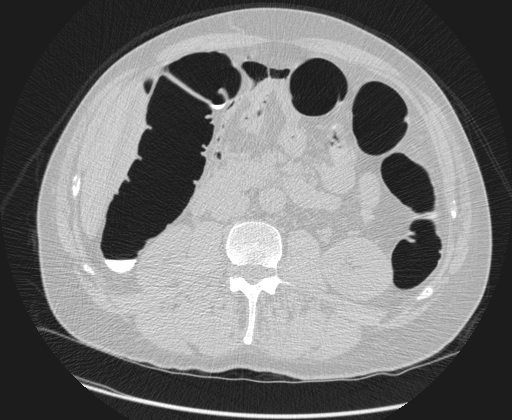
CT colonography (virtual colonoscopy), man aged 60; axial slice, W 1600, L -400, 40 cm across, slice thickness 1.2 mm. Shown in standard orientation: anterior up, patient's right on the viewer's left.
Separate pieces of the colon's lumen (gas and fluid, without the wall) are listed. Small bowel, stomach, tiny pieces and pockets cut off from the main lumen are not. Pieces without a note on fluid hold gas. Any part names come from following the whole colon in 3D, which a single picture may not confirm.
Positions are pixels; a box gives two corners and an outline is an SVG path.
Position: supine (lying on the back), as the fluid layers on the posterior side.
Height: about 5 cm above the iliac crests. 6 separate pieces of colon lumen.
1. Transverse colon running into the hepatic flexure, on the patient's right: outline M161 76L207 105L211 111L203 117L210 119L212 133L208 143L200 145L204 149L199 152L204 158L202 171L192 180L193 191L180 213L157 234L145 239L132 266L119 272L108 266L101 248L107 213L122 183L131 180V166L143 158L138 153L139 143L144 132L153 128L147 122L148 105Z; 4.8 cm wide; a little fluid, contrast-tagged, about 1020 HU, up to 12 mm deep, fluid at x1=105 y1=257 x2=135 y2=272.
2. Transverse colon, on the patient's right: outline M211 52L226 56L240 79L238 88L231 97L225 87L221 86L217 89L216 93L223 100L221 103H214L169 69L170 64L185 56Z; 3.1 cm wide; gas, with bright residue at its wall.
3. Transverse colon, on the patient's left: x1=290 y1=59 x2=346 y2=115; 3.8 cm wide.
4. Transverse colon, on the patient's left: x1=353 y1=82 x2=406 y2=154; 3.9 cm wide.
5. Descending colon, on the patient's left: outline M397 153L404 155L426 173L433 196L430 210L417 212L411 206L403 203L386 184L381 170L382 163L386 158Z; 3.0 cm wide.
6. Descending colon, on the patient's left: x1=392 y1=220 x2=440 y2=288; 3.1 cm wide.
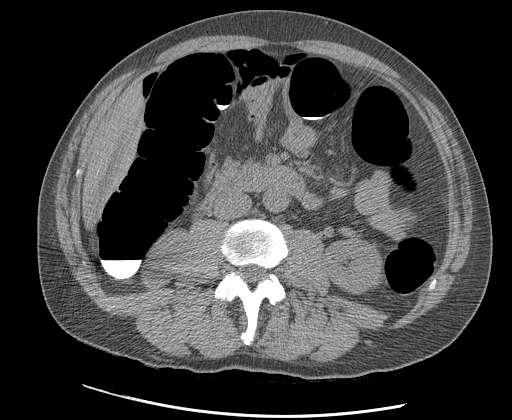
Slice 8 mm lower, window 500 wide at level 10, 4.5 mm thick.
4 separate pieces of colon lumen.
1. Transverse colon running into the hepatic flexure, on the patient's right: outline M196 54L224 58L230 78L222 86L230 89L229 101L209 97L216 116H200L212 134L204 146L194 144L203 162L195 179L185 176L192 184L181 211L170 220L161 218L166 225L134 272L115 277L100 254L106 206L121 194L126 178L136 181L129 173L135 161L148 160L139 145L146 131L158 130L145 117L156 82L172 64Z; 4.5 cm wide; about 5% fluid, contrast-tagged, about 1020 HU, up to 17 mm deep, fluid at x1=102 y1=257 x2=140 y2=278.
2. Transverse colon, on the patient's left: x1=291 y1=59 x2=336 y2=116; 3.1 cm wide; gas, with bright residue at its wall.
3. Transverse colon, on the patient's left: x1=353 y1=88 x2=407 y2=163; 4.2 cm wide.
4. Descending colon, on the patient's left: x1=386 y1=240 x2=433 y2=291; 3.0 cm wide.
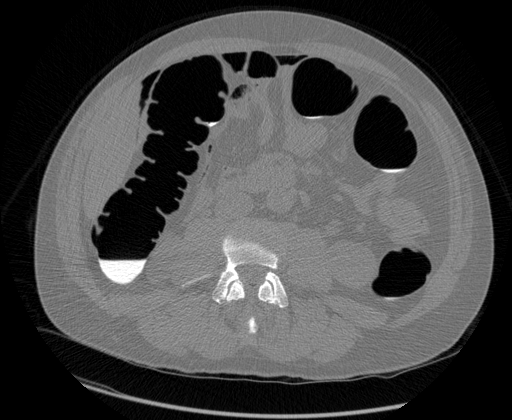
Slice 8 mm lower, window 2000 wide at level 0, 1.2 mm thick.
The open lumen of the colon shows in 4 places.
1. Stretch from the transverse colon to the ascending colon, on the patient's right: outline M201 56L220 65L226 92L217 96L223 113L217 120L193 118L208 132L199 144L187 140L191 146L183 148L194 151L197 160L190 174L175 172L185 181L176 188L181 197H173L178 206L169 213L155 206L164 224L150 239L155 243L140 272L129 282H115L101 268L93 229L96 236L102 232L98 218L110 215L104 208L111 196L121 189L130 195L125 185L130 179L146 180L136 169L156 161L143 151L150 134H164L148 122L150 104L159 102L152 97L156 83L172 65Z; 4.4 cm wide; fluid fills about 5%, tagged bright, near 1010 HU, up to 21 mm deep, fluid at x1=100 y1=257 x2=145 y2=283.
2. Transverse colon, on the patient's left: x1=292 y1=58 x2=356 y2=115; 4.0 cm wide; gas-filled; some tagged residue lies along the wall.
3. Transverse colon, on the patient's left: x1=354 y1=96 x2=416 y2=173; 4.0 cm wide; under 5% fluid, tagged bright, near 600 HU, up to 5 mm deep, fluid at x1=381 y1=168 x2=405 y2=173.
4. Descending colon, on the patient's left: x1=373 y1=248 x2=430 y2=300; 3.2 cm wide; under 5% fluid, up to 4 mm deep, fluid at x1=383 y1=296 x2=398 y2=300.